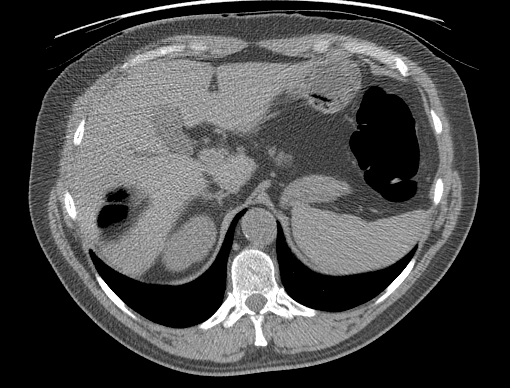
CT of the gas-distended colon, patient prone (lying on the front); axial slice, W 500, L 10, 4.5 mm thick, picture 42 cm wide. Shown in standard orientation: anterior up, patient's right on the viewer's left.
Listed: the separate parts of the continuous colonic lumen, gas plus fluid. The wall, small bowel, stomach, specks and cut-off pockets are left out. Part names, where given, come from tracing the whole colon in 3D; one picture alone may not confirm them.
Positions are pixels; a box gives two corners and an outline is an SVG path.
Level: about 17 cm above the iliac crests. 3 separate pieces of colon lumen.
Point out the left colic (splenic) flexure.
On the patient's left, x1=350 y1=89 x2=417 y2=187, 4.5 cm wide, filled with gas; descending colon running into the left colic (splenic) flexure, on the patient's left, x1=381 y1=182 x2=414 y2=199, 1.4 cm wide, filled with gas.
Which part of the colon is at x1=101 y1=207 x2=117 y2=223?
Hepatic flexure, 0.8 cm wide, filled with gas.